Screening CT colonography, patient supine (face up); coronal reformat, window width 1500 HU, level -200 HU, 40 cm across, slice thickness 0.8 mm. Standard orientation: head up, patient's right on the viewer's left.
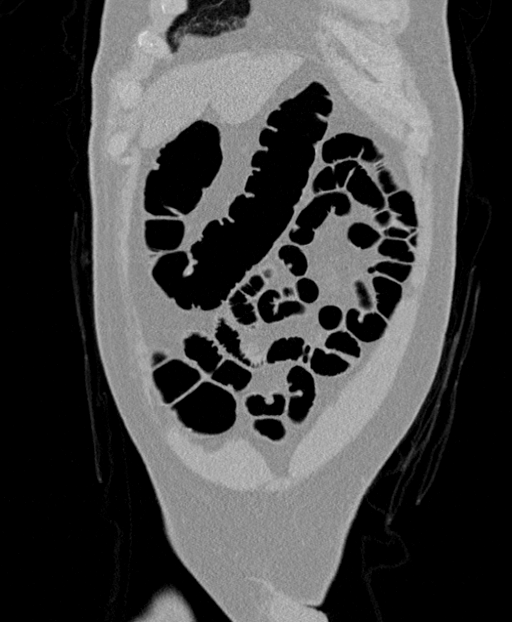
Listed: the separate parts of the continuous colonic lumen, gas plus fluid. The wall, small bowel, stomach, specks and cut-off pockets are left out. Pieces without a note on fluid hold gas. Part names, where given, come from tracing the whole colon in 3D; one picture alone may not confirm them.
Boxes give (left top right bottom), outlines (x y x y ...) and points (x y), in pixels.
5 separate pieces of colon lumen.
1. Transverse colon near the right colic (hepatic) flexure, on the patient's right: (145 121 221 215); 4.4 cm wide.
2. Transverse colon, on the patient's right: (146 220 183 249); 2.3 cm wide.
3. Transverse colon, across the midline: outline (314 82 328 93 323 96 330 100 331 109 326 115 314 113 326 127 321 138 312 143 313 160 285 228 218 305 204 309 192 302 189 308 182 307 154 278 154 267 162 256 183 252 187 264 182 277 194 272 198 260 191 249 204 237 206 226 213 220 223 225 223 218 233 223 229 209 235 199 241 195 255 196 245 188 253 170 261 170 252 165 253 156 269 150 261 145 260 134 265 129 278 131 268 124 269 116); 4.2 cm wide.
4. Ascending colon, on the patient's right: outline (173 360 180 361 196 370 199 377 180 395 172 401 166 402 163 393 155 381 154 371); 2.6 cm wide.
5. Cecum-ascending junction, on the patient's right: (173 382 235 432); 3.7 cm wide.